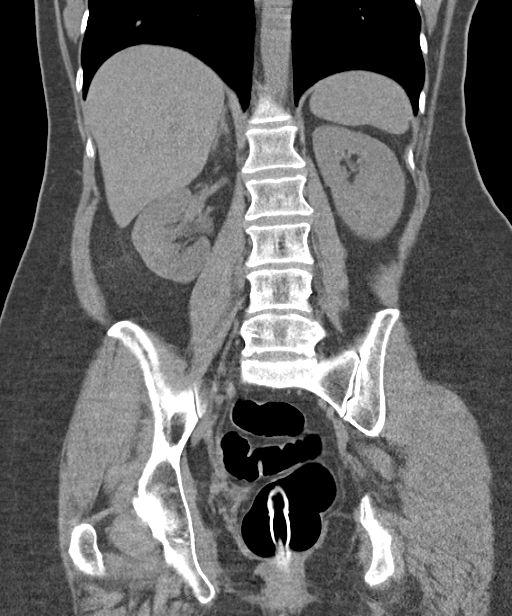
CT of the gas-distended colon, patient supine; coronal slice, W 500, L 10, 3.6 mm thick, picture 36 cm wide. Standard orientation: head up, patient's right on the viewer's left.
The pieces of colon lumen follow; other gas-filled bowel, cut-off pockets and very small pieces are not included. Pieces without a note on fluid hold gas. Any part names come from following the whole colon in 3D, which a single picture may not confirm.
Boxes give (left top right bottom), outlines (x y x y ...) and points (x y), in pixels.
Colon lumen: 5 pieces.
1. Colonic loop, near the midline: outline (230 434 246 441 248 446 244 455 246 458 250 458 257 450 265 448 277 447 282 453 287 445 296 446 298 441 306 444 310 437 317 440 314 450 316 452 300 457 272 473 264 473 263 458 258 456 255 462 257 475 248 480 230 471 225 462 223 440); 1.6 cm wide.
2. Colonic loop, near the midline: (234 402 302 434); 2.2 cm wide.
3. Rectum, near the midline: outline (272 483 266 494 265 514 268 517 268 532 273 546 269 553 262 554 253 551 246 543 242 533 242 527 243 521 252 509 259 493 267 485); 1.9 cm wide; gas-filled; some tagged residue lies along the wall.
4. Colonic loop, near the midline: (274 510 285 541); 0.8 cm wide; gas, with bright residue at its wall.
5. Rectum: outline (313 465 328 473 334 491 329 504 317 511 319 531 315 541 298 549 290 543 290 500 284 486 277 482 301 468); 3.2 cm wide; gas-filled; some tagged residue lies along the wall.